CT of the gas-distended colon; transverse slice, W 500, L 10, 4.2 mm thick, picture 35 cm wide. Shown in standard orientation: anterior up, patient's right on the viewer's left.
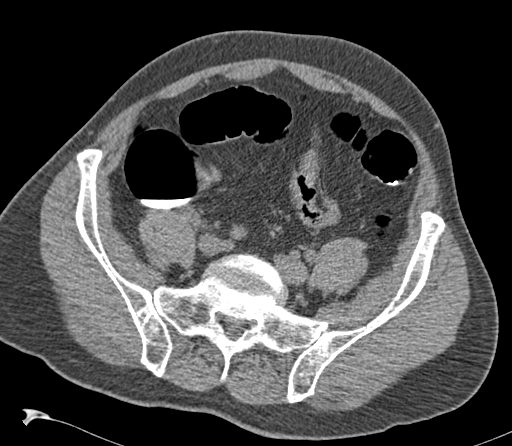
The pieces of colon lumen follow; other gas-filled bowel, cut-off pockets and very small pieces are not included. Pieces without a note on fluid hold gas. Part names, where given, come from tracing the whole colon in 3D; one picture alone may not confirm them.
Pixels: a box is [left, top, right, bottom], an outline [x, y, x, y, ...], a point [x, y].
Position: supine (face up), as the fluid layers on the posterior side.
The slice lies about 6 cm below the iliac crests. 4 separate pieces of colon lumen.
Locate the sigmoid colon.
Near the midline, [180, 88, 289, 140], 2.8 cm wide; on the patient's left, [336, 116, 357, 137], 1.0 cm wide; on the patient's left, outline [387, 132, 402, 136, 409, 149, 415, 155, 414, 163, 407, 167, 404, 176, 401, 176, 397, 171, 390, 173, 390, 176, 394, 178, 393, 181, 384, 181, 378, 173, 372, 170, 371, 166, 374, 151, 369, 144, 374, 138, 377, 139, 379, 145, 384, 143, 388, 139, 385, 134], 2.2 cm wide.
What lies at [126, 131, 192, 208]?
Cecum near the ascending colon, 4.4 cm wide, fluid fills about 10%, tagged bright, near 950 HU, up to 10 mm deep, fluid at [140, 195, 189, 208].